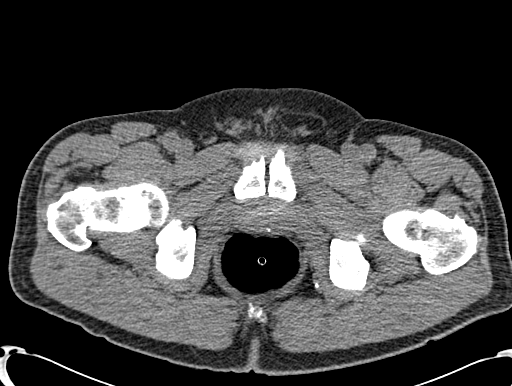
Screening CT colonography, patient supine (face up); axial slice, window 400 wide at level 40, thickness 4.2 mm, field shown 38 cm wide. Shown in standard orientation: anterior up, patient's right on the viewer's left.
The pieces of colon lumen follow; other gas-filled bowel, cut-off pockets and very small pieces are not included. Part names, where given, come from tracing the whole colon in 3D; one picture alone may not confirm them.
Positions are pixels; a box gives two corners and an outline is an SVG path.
The slice lies about 18 cm below the iliac crests. One piece of colon lumen.
Rectum, near the midline, at x1=223 y1=235 x2=296 y2=289: 3.5 cm wide, gas-filled, no fluid.
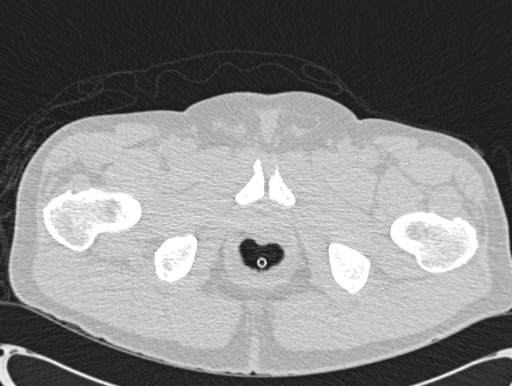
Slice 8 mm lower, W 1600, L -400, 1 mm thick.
Colon lumen: one piece.
Rectum, near the midline, at outline M247 239L253 240L260 247H264L269 244H276L282 250V256L277 262H274L267 268H264L267 265V260L263 256H259L256 259L255 262L259 268L258 269L256 267L245 264V259L242 256L240 246Z: 1.3 cm wide, no fluid.